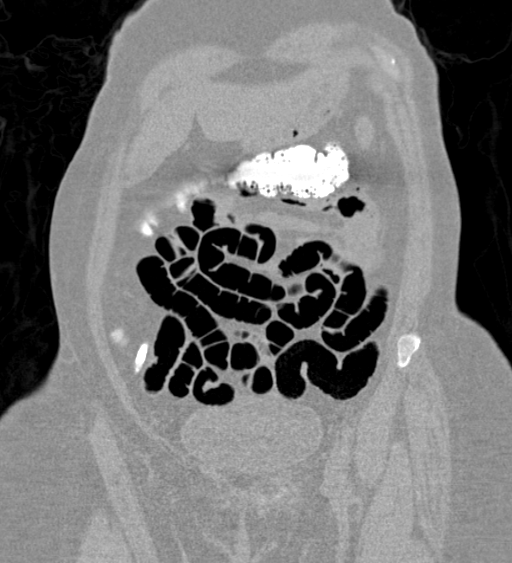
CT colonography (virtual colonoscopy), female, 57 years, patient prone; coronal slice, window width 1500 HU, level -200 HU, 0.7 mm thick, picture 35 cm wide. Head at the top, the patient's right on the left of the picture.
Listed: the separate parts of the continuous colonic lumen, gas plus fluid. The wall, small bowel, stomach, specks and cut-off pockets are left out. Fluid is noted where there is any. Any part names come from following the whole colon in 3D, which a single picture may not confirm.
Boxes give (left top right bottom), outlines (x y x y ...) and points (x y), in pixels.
3 separate pieces of colon lumen.
| Part | Side | Place | Width | Content |
| --- | --- | --- | --- | --- |
| transverse colon | on the patient's right | (172 185 203 210) | 0.8 cm | mostly fluid |
| transverse colon | near the midline | (227 145 347 197) | 2.8 cm | fluid-filled, almost no gas, tagged (740 HU) |
| sigmoid colon | on the patient's left | outline (303 341 313 341 329 351 336 360 337 370 342 369 346 356 364 349 369 343 374 345 377 352 375 364 365 385 351 396 341 399 338 395 335 398 312 382 308 375 308 362 302 360 298 370 304 382 302 392 295 398 282 393 277 383 276 362 294 344) | 2.0 cm | gas |